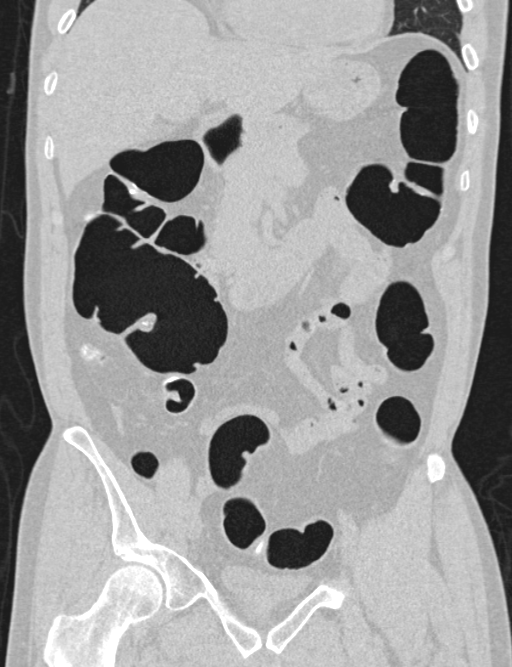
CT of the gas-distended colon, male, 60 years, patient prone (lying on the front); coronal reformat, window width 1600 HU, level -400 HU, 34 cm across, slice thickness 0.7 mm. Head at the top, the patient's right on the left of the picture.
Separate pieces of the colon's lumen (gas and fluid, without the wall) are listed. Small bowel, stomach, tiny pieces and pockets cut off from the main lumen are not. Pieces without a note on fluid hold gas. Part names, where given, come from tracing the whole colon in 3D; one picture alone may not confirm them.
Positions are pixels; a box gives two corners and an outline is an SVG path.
12 separate pieces of colon lumen.
Stretch from the ascending colon to the cecum, on the patient's right, at outline M102 215L118 222L115 231L127 230L138 238L131 249L148 244L157 253L175 256L195 271V279L203 277L214 290L212 299L224 312L226 333L211 361L193 362L194 370L190 372L153 370L140 360L127 338L136 330L152 332L157 322L155 312L147 311L122 331L114 332L102 325L98 305H94L88 317L77 310L73 297L75 256L85 228Z: 4.6 cm wide. Transverse colon, on the patient's right, at outline M109 175L122 183L132 199L142 202L131 210L134 213L149 207L162 210L164 218L147 237L134 229L124 215L104 209V186Z: 1.6 cm wide. Transverse colon, on the patient's right, at x1=110 y1=140 x2=203 y2=201: 3.7 cm wide. Transverse colon, on the patient's right, at x1=155 y1=216 x2=203 y2=254: 2.2 cm wide. Sigmoid colon, near the midline, at outline M242 416H253L261 420L267 430V439L253 451L243 450L240 453L244 463L237 480L233 484L222 486L216 483L211 473V441L220 426Z: 2.3 cm wide. Sigmoid colon, near the midline, at x1=224 y1=499 x2=264 y2=547: 2.4 cm wide. Sigmoid colon, on the patient's left, at x1=268 y1=521 x2=332 y2=568: 2.5 cm wide. Transverse colon, on the patient's left, at outline M370 165H380L389 171L391 179L387 186L391 193L400 190L401 182L419 196L438 203L436 218L418 240L403 246L386 243L351 212L346 199L350 187L360 171Z: 3.4 cm wide. Descending colon, on the patient's left, at x1=376 y1=282 x2=432 y2=370: 3.1 cm wide. Sigmoid-descending junction, on the patient's left, at x1=377 y1=397 x2=419 y2=441: 2.4 cm wide. Left colic (splenic) flexure running into the transverse colon, on the patient's left, at x1=396 y1=50 x2=456 y2=161: 3.6 cm wide. Transverse colon, on the patient's left, at x1=406 y1=163 x2=441 y2=193: 1.5 cm wide.